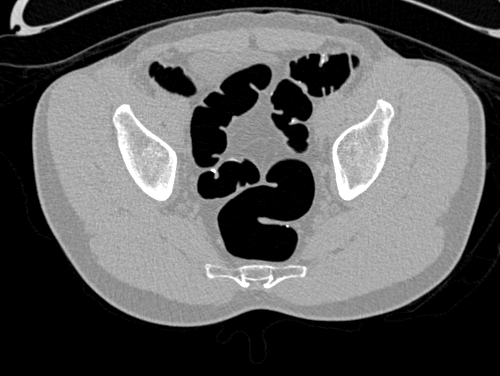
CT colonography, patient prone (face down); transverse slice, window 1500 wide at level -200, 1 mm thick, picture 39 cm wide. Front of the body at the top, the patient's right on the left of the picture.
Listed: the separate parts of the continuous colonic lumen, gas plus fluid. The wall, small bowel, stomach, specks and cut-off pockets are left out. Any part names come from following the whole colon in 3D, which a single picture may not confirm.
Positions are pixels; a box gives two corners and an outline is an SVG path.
Level: about 11 cm below the iliac crests. 5 separate pieces of colon lumen.
1. Sigmoid colon, near the midline: outline M259 64L270 71L268 83L260 89L252 82L248 83L257 93V98L248 109L233 114L225 126H218L225 134V147L220 153L210 155L217 158L212 165H199L193 155L191 136L194 110L197 107L208 108L204 100L211 93L224 95L220 87L227 78Z; 2.4 cm wide; no fluid.
2. Sigmoid colon, near the midline: outline M245 160L249 161L257 169L259 176L257 181L252 183L246 181L241 185L237 180L234 191L224 196L206 198L198 191V181L201 174L211 172L213 173L212 177L216 180L220 175L218 170L222 164L225 162L241 164Z; 1.7 cm wide; gas, with bright residue at its wall.
3. Rectum near the sigmoid colon, near the midline: outline M286 160L302 162L309 168L313 180L311 204L294 219L257 216L256 220L263 225L291 228L296 234L293 251L283 260L234 255L226 248L221 234L220 211L247 189L276 188L278 183L267 181V174L274 165Z; 3.2 cm wide; gas-filled, no fluid.
4. Sigmoid colon, on the patient's left: outline M283 80H287L298 87L311 104L310 114L305 120L292 116L287 123L290 126L300 124L306 128V146L300 151L289 144V137L276 125L272 118V114L282 115L284 112L281 108H275L271 100L277 86Z; 2.1 cm wide; filled with gas.
5. Sigmoid colon, on the patient's left: x1=290 y1=54 x2=349 y2=96; 2.0 cm wide; filled with gas.
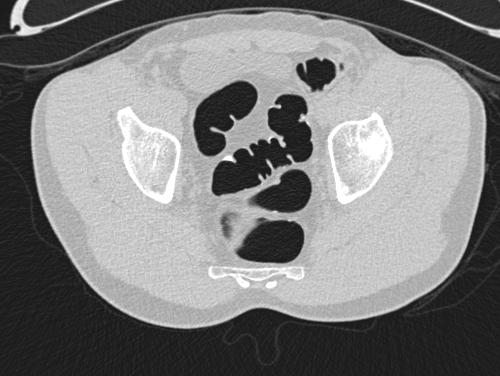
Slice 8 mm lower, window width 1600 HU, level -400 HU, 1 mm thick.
Colon lumen: 5 pieces.
1. Sigmoid colon, near the midline: outline M236 82H246L255 89V102L240 118L230 113L228 116L232 125L228 129L222 130L212 125L208 128L211 132L223 135L225 142L217 153L205 154L200 150L195 135L197 108L212 94Z; 2.5 cm wide; gas only.
2. Sigmoid colon, near the midline: outline M283 95L299 96L305 103L306 112H301L297 121L304 122L310 130L312 149L309 156L295 161L287 153L285 156L290 163L276 167L265 158L270 173L266 172L264 178L258 172V184L215 194L212 190L215 169L223 161L235 164L236 151L245 149L253 156L252 144L257 146L260 140L270 144L273 138L282 148L286 147L284 136L273 130L268 122L269 110L282 107L275 102Z; 2.3 cm wide; gas-filled; some tagged residue lies along the wall.
3. Rectum, near the midline: x1=237 y1=221 x2=303 y2=262; 3.2 cm wide; gas-filled, no fluid.
4. Upper rectum or lowest sigmoid colon: x1=254 y1=170 x2=310 y2=211; 2.6 cm wide; no fluid.
5. Sigmoid colon, on the patient's left: x1=297 y1=58 x2=334 y2=89; 1.9 cm wide; filled with gas.
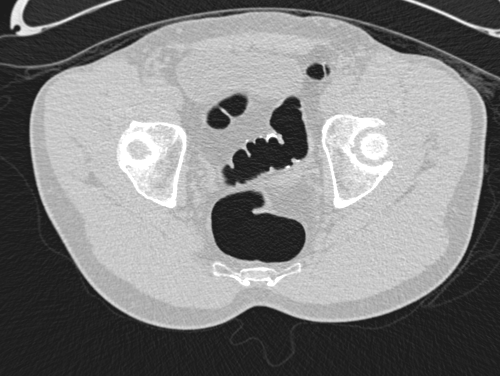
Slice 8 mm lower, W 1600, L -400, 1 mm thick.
5 separate pieces of colon lumen.
1. Sigmoid colon, near the midline: x1=208 y1=108 x2=229 y2=127; 1.3 cm wide; filled with gas.
2. Rectum, near the midline: x1=212 y1=191 x2=304 y2=261; 3.7 cm wide; no fluid.
3. Sigmoid colon, near the midline: outline M235 95L242 96L246 101L242 112L236 115H232L219 104L222 101Z; 1.4 cm wide; gas-filled, no fluid.
4. Sigmoid colon, on the patient's left: outline M289 98L298 100L299 106L296 108L300 112L305 133V154L300 158L291 157L292 163L283 167L270 165L268 170L260 171L243 182H227L225 167H235L233 156L239 150H243L249 158L251 156L248 143L254 145L257 139L268 143L271 138L276 139L280 145L285 143L282 134L271 125L270 120L273 112Z; 2.3 cm wide; gas-filled; some tagged residue lies along the wall.
5. Sigmoid colon, on the patient's left: x1=307 y1=64 x2=323 y2=78; 1.0 cm wide; gas only.